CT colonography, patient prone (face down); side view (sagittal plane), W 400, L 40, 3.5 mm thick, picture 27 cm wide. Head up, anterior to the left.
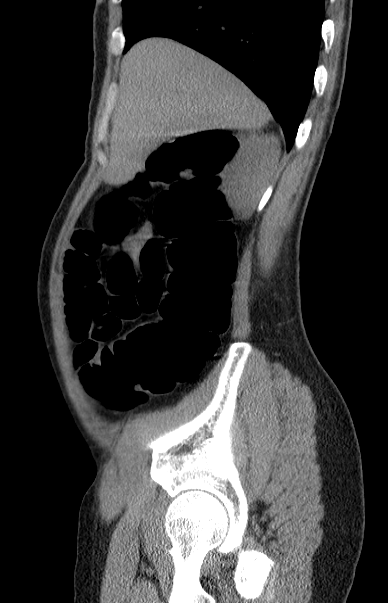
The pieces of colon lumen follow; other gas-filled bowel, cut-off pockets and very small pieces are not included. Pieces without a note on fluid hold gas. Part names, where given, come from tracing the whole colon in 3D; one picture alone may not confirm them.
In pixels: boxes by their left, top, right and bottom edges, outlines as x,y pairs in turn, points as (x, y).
The plane lies 8 cm right of the midline. Colon lumen: 3 pieces.
Colon at outline (208,177,217,180,213,190,228,214,212,222,231,224,235,241,234,273,220,284,230,289,226,326,206,330,218,341,194,376,182,380,171,370,167,377,173,386,165,390,136,381,130,390,144,398,115,405,91,392,82,370,87,365,100,370,105,349,115,360,118,342,165,320,161,305,176,295,168,287,176,271,168,248,181,238,158,228,157,199,179,183): 4.2 cm wide. Colon at (l=98, t=200, r=133, b=238): 1.9 cm wide. Colon at outline (200,134,201,138,231,137,236,141,219,170,197,173,195,166,182,164,169,179,151,178,147,167,150,158,178,140,198,139): 2.4 cm wide.